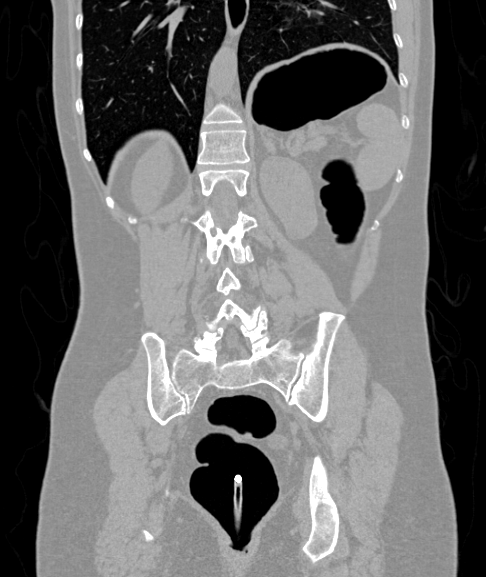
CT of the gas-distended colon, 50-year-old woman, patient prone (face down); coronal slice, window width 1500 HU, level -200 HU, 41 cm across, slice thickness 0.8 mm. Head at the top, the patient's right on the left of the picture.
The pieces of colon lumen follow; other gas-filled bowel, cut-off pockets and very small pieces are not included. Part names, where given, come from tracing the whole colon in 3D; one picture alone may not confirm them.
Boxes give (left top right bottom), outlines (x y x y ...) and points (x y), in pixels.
The open lumen of the colon shows in 3 places.
| Part | Side | Place | Width | Content |
| --- | --- | --- | --- | --- |
| loop of colon | near the midline | outline (210 434 227 435 235 443 258 449 268 460 278 487 276 499 252 527 249 540 241 549 233 547 228 532 191 493 193 472 209 465 198 460 196 448) (without the non-lumen island at outline (236 473 239 473 242 476 243 482 242 520 239 531 237 533 233 524 232 512 233 477)) | 3.5 cm | gas, with bright residue at its wall |
| loop of colon | near the midline | (208 395 275 437) | 3.0 cm | filled with gas |
| loop of colon | on the patient's left | (320 160 364 242) | 3.1 cm | gas only |